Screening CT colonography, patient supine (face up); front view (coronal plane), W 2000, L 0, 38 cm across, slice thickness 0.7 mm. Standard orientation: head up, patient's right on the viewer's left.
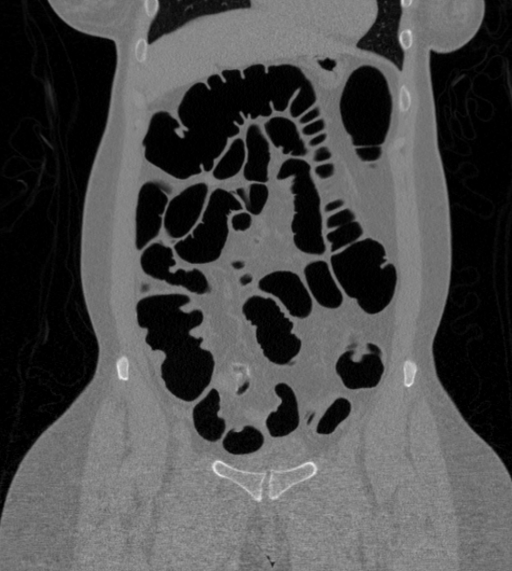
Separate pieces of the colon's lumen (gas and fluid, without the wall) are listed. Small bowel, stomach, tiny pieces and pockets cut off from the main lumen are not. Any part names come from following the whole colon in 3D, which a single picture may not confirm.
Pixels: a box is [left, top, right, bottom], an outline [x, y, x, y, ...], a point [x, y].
13 separate pieces of colon lumen.
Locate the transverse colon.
On the patient's right, outline [257, 65, 266, 74, 270, 67, 286, 65, 299, 70, 311, 87, 311, 104, 293, 115, 292, 103, 301, 91, 298, 86, 282, 110, 276, 109, 271, 99, 267, 115, 259, 113, 252, 118, 249, 112, 246, 116, 239, 110, 242, 123, 232, 121, 238, 130, 226, 137, 208, 170, 201, 162, 198, 172, 180, 178, 148, 160, 144, 139, 156, 114, 166, 113, 175, 120, 178, 125, 173, 132, 183, 139, 189, 128, 181, 120, 179, 108, 191, 87, 202, 83, 210, 90, 208, 80, 213, 75, 225, 83, 223, 71, 237, 70, 243, 80, 244, 70], 3.7 cm wide, no fluid; near the midline, [302, 110, 316, 121], 0.5 cm wide, no fluid; on the patient's left, [304, 121, 322, 134], 0.7 cm wide, no fluid; on the patient's left, [316, 165, 331, 176], 0.8 cm wide, gas only; on the patient's left, [317, 149, 328, 160], 0.6 cm wide, no fluid; on the patient's left, outline [344, 210, 347, 210, 350, 213, 350, 221, 357, 224, 360, 229, 360, 233, 354, 239, 332, 250, 333, 242, 328, 238, 328, 235, 334, 232, 340, 225, 329, 225, 328, 222, 333, 215], 1.4 cm wide, gas only; on the patient's left, outline [366, 239, 377, 242, 383, 250, 381, 258, 384, 260, 379, 267, 383, 269, 391, 265, 395, 274, 389, 301, 374, 313, 364, 309, 357, 297, 347, 293, 334, 272, 331, 260, 332, 256], 3.3 cm wide, filled with gas; left colic (splenic) flexure running into the transverse colon, on the patient's left, [341, 67, 390, 144], 3.7 cm wide, filled with gas; on the patient's left, [357, 147, 379, 160], 0.8 cm wide, no fluid.
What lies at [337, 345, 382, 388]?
Sigmoid-descending junction, 1.9 cm wide, gas-filled, no fluid.
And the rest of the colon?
Cecum, on the patient's right, outline [160, 295, 186, 296, 187, 301, 177, 308, 184, 314, 193, 311, 201, 314, 200, 322, 187, 334, 201, 339, 198, 347, 210, 354, 212, 369, 208, 383, 190, 400, 178, 397, 168, 388, 162, 372, 167, 354, 163, 349, 152, 348, 146, 339, 149, 329, 138, 320, 139, 302], 3.5 cm wide, gas only.
Sigmoid colon, near the midline, outline [252, 297, 260, 297, 264, 300, 269, 298, 278, 307, 282, 316, 291, 323, 289, 333, 299, 340, 299, 347, 286, 362, 271, 360, 265, 355, 264, 349, 258, 342, 258, 326, 247, 318, 244, 311, 245, 304], 2.5 cm wide, gas-filled, no fluid.
Sigmoid colon, on the patient's left, outline [340, 399, 346, 400, 349, 404, 348, 413, 336, 424, 331, 431, 318, 432, 317, 430, 319, 423, 327, 412, 327, 410, 335, 401], 1.3 cm wide, gas-filled, no fluid.